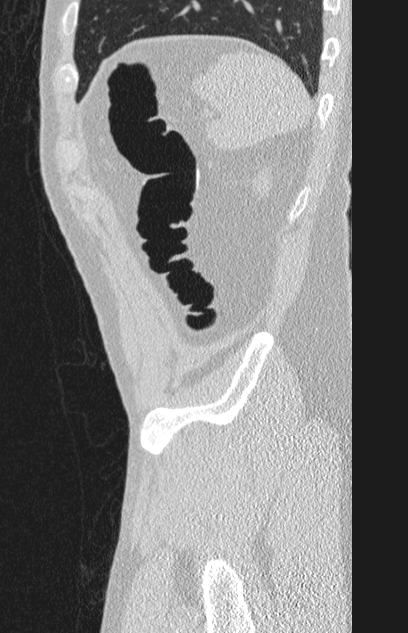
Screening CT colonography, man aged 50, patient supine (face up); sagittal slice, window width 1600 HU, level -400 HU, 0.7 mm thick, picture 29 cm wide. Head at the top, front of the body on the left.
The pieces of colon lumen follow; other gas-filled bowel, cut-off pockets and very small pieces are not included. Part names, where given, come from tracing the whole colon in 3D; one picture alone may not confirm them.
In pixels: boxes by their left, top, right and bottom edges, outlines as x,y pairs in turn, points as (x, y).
The plane lies 11 cm left of the midline. The open lumen of the colon shows in one place.
1. Descending colon running into the left colic (splenic) flexure: outline (119,64,147,69,156,114,146,121,163,121,160,133,181,135,194,158,198,178,190,214,168,224,186,231,180,240,185,251,166,262,185,258,211,286,204,308,215,314,201,328,187,319,204,313,180,301,169,270,151,268,143,248,148,239,137,229,145,184,170,173,140,171,118,149,108,81); 3.2 cm wide; a little fluid, contrast-tagged, about 470 HU, up to 3 mm deep, fluid at (l=195, t=171, r=198, b=182).